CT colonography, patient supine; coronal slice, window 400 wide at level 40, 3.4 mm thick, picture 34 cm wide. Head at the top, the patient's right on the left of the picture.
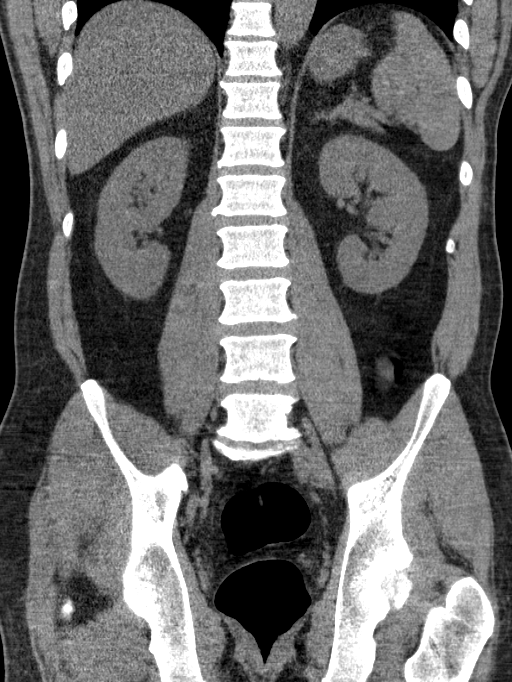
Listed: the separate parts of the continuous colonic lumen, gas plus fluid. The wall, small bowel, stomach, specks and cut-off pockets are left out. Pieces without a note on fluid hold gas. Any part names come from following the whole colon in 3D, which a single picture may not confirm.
Boxes give (left top right bottom), outlines (x y x y ...) and points (x y), in pixels.
The open lumen of the colon shows in 2 places.
1. Rectum, near the midline: outline (268 562 291 565 309 601 283 631 277 632 273 629 268 599 269 606 265 607 265 616 258 628 262 631 259 642 255 636 259 631 251 631 237 617 223 611 216 599 221 587 236 572); 3.1 cm wide.
2. Upper rectum or lowest sigmoid colon, near the midline: (223 484 308 549); 3.0 cm wide.